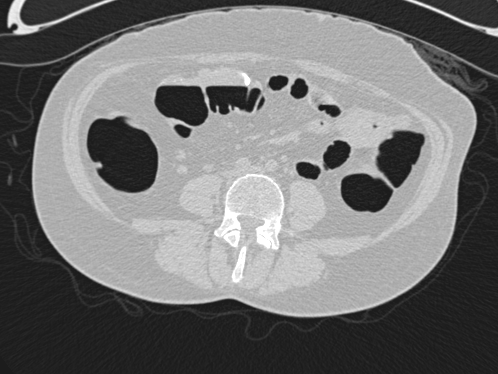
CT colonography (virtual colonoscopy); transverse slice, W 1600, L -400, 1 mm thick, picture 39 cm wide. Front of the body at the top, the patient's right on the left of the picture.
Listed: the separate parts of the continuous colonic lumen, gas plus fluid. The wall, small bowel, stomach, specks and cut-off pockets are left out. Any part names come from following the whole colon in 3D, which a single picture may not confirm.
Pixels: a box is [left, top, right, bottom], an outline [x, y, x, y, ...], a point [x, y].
The fluid lies against the front wall of the bowel, so the patient is prone (lying on the front).
Level: about 2 cm above the top of the iliac crests. 4 separate pieces of colon lumen.
Upper cecum or lowest ascending colon, on the patient's right, at [87, 117, 156, 191]: 4.3 cm wide, no fluid. Transverse colon, on the patient's right, at outline [220, 68, 230, 70, 241, 81, 244, 78, 242, 74, 248, 77, 247, 101, 252, 89, 259, 90, 251, 110, 236, 105, 232, 108, 230, 103, 226, 113, 221, 113, 217, 104, 215, 111, 212, 110, 206, 91, 207, 80, 203, 77, 198, 86, 207, 114, 201, 123, 194, 125, 167, 116, 157, 107, 156, 94, 163, 79, 172, 75, 200, 76, 205, 70]: 3.3 cm wide, about 30% fluid, untagged (40 HU), up to 16 mm deep, fluid at [159, 68, 250, 87]. Descending colon, on the patient's left, at [341, 174, 391, 211]: 2.8 cm wide, gas only. Descending colon, on the patient's left, at outline [395, 132, 411, 132, 423, 137, 416, 160, 410, 165, 409, 172, 398, 186, 394, 186, 379, 168, 377, 159, 381, 153, 380, 145, 386, 140, 390, 140]: 2.6 cm wide, gas only.